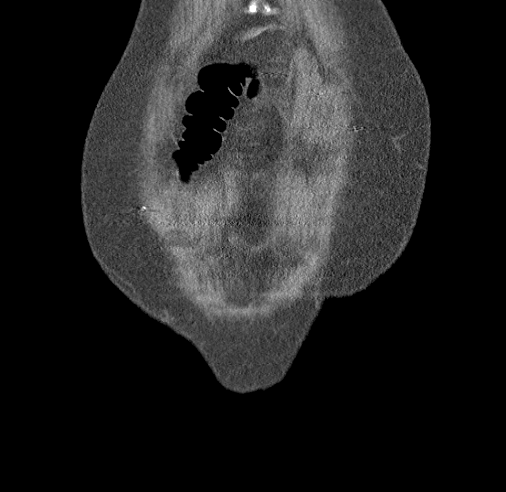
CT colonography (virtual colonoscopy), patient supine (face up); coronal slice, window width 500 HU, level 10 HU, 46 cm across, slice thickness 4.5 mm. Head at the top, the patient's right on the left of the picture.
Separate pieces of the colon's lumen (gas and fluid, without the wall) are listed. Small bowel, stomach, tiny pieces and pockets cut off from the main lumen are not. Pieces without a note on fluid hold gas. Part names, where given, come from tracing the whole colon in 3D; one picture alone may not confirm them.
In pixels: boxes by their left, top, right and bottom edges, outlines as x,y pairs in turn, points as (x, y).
The open lumen of the colon shows in one place.
Transverse colon, on the patient's right, at outline (213,67,234,67,237,68,235,74,244,74,242,80,236,76,240,92,236,94,229,84,225,84,235,104,228,105,230,112,225,117,216,115,223,122,222,129,209,127,219,136,218,146,206,152,208,158,187,164,187,160,181,156,189,128,185,122,186,118,195,115,189,110,188,101,193,95,206,92,202,82,203,74): 2.5 cm wide, almost all gas.